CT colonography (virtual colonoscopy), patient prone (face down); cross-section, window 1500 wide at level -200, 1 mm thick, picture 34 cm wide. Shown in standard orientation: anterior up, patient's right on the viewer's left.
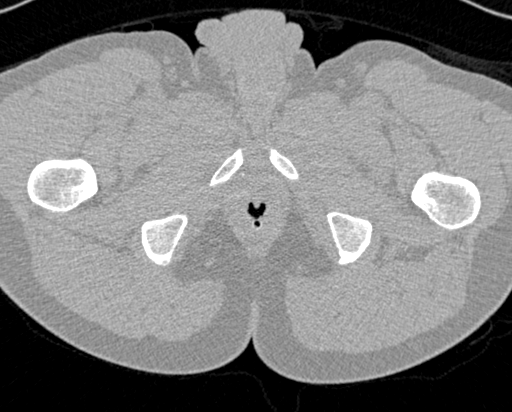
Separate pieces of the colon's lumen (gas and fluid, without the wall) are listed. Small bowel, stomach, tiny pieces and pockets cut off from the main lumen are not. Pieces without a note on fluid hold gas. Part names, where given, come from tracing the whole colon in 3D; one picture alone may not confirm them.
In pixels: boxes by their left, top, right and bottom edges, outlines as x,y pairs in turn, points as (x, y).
The slice lies about 19 cm below the top of the iliac crests. Colon lumen: one piece.
1. Rectum, near the midline: (l=249, t=203, r=264, b=217); 0.5 cm wide.